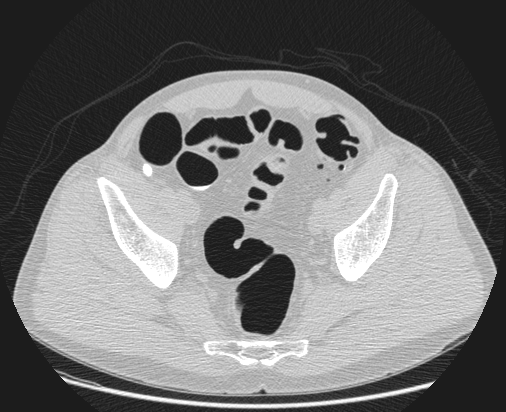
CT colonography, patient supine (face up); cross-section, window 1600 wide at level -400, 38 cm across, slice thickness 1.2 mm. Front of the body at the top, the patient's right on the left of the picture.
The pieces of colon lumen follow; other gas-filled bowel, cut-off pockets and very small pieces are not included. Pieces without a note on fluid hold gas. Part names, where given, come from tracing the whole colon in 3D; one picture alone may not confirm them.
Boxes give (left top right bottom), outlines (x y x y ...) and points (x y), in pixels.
Height: about 11 cm below the iliac crests. 6 separate pieces of colon lumen.
Cecum, on the patient's right, at (140 113 181 174): 3.0 cm wide, 5% of it is fluid, contrast-tagged, about 1080 HU, up to 10 mm deep, fluid at (146 162 152 174). Upper rectum or lowest sigmoid colon, near the midline, at outline (223 217 236 219 242 225 241 236 232 243 234 249 238 249 247 239 262 241 272 248 266 257 235 277 227 277 217 272 205 255 205 233 214 222): 2.2 cm wide. Rectum near the sigmoid colon, near the midline, at (238 255 294 333): 3.4 cm wide. Sigmoid colon, near the midline, at (249 187 265 199): 0.7 cm wide. Sigmoid colon, near the midline, at outline (263 164 271 173 274 175 280 175 282 179 276 184 270 184 259 179 258 176 254 173 254 171): 0.9 cm wide. Sigmoid colon, on the patient's left, at outline (335 115 342 116 336 118 345 127 348 135 356 138 358 141 355 142 344 138 339 142 341 145 352 146 356 149 354 156 352 156 347 149 345 151 346 158 342 160 335 159 333 156 325 153 317 142 317 139 324 139 327 136 325 131 317 130 317 121): 1.4 cm wide.